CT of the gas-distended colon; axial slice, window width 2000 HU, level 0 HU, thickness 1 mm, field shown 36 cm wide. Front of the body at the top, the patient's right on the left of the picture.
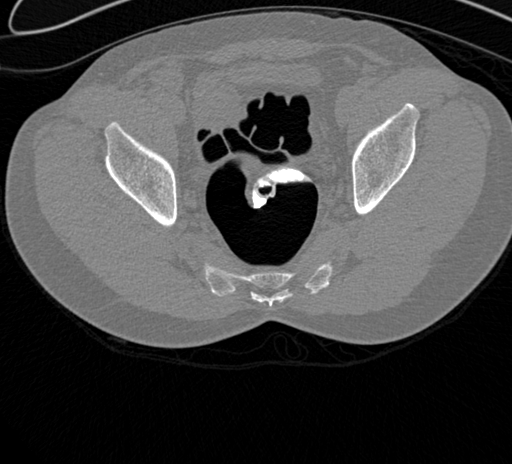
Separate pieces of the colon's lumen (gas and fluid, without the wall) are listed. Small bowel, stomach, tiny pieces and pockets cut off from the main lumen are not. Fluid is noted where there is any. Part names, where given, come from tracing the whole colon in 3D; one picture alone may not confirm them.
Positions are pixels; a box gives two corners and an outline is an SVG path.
Position: prone (lying on the front), as the fluid layers on the front side.
Level: about 9 cm below the top of the iliac crests. Colon lumen: 2 pieces.
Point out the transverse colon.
Near the midline, x1=240 y1=93 x2=310 y2=154, 2.5 cm wide.
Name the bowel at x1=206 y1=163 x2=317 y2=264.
Rectum, 4.6 cm wide, about 10% fluid, tagged (1410 HU), up to 15 mm deep, fluid at x1=270 y1=166 x2=311 y2=186 and x1=251 y1=181 x2=266 y2=209.